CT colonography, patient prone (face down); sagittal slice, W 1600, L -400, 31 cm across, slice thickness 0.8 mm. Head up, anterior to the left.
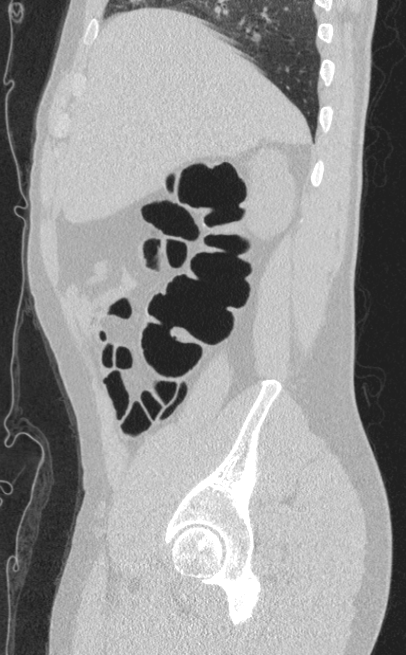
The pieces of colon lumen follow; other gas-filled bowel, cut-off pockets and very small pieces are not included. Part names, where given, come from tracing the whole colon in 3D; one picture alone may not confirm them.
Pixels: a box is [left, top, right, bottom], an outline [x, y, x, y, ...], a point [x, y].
The plane lies 8 cm right of the midline. Colon lumen: 2 pieces.
Cecum near the ascending colon at outline [209, 235, 234, 235, 245, 241, 246, 248, 236, 257, 249, 265, 250, 270, 243, 277, 248, 286, 247, 296, 242, 305, 225, 307, 231, 314, 232, 325, 225, 337, 215, 343, 205, 342, 186, 328, 173, 325, 168, 330, 170, 337, 183, 344, 197, 345, 200, 356, 181, 375, 166, 376, 147, 361, 142, 346, 148, 325, 162, 324, 148, 309, 154, 296, 167, 293, 175, 277, 199, 279, 191, 268, 191, 260, 197, 254, 226, 252, 206, 243]: 4.0 cm wide, no fluid. Right colic (hepatic) flexure running into the ascending colon at [179, 163, 245, 225]: 3.1 cm wide, no fluid.